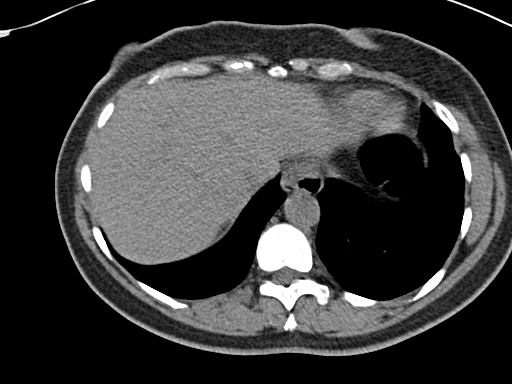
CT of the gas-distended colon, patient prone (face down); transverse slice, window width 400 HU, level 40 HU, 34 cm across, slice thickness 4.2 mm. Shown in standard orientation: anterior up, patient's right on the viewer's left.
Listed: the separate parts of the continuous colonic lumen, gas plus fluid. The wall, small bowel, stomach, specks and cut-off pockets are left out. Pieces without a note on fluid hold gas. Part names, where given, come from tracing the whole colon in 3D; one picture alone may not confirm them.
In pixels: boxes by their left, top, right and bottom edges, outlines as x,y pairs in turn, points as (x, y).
Height: about 20 cm above the top of the iliac crests. The open lumen of the colon shows in one place.
| Part | Side | Place | Width |
| --- | --- | --- | --- |
| left colic (splenic) flexure | on the patient's left | (l=364, t=139, r=417, b=188) | 2.4 cm |